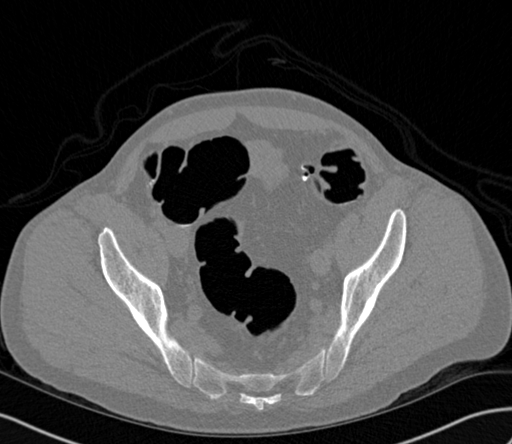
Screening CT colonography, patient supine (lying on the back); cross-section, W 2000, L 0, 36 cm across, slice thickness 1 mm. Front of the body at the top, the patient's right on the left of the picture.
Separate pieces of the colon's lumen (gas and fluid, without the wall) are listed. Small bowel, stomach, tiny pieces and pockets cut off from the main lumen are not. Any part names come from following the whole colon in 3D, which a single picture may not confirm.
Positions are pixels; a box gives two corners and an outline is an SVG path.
Level: about 9 cm below the iliac crests. Colon lumen: 4 pieces.
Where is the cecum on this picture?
On the patient's right, x1=145 y1=154 x2=156 y2=177, 0.8 cm wide, filled with gas; on the patient's right, outline M224 136L237 140L246 150L247 170L235 179L243 178L244 182L235 194L206 210L201 206L189 226H179L163 212L165 200L155 199L152 193L161 173L162 154L169 147L183 150L177 169L180 173L188 165L189 151L194 146Z, 3.6 cm wide, a little fluid, tagged (280 HU), up to 4 mm deep, fluid at x1=178 y1=223 x2=190 y2=227.
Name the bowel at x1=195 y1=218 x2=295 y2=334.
Sigmoid colon near the rectum, 3.6 cm wide, filled with gas.
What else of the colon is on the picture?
Sigmoid colon, on the patient's left, x1=320 y1=150 x2=364 y2=202, 1.9 cm wide, gas only.